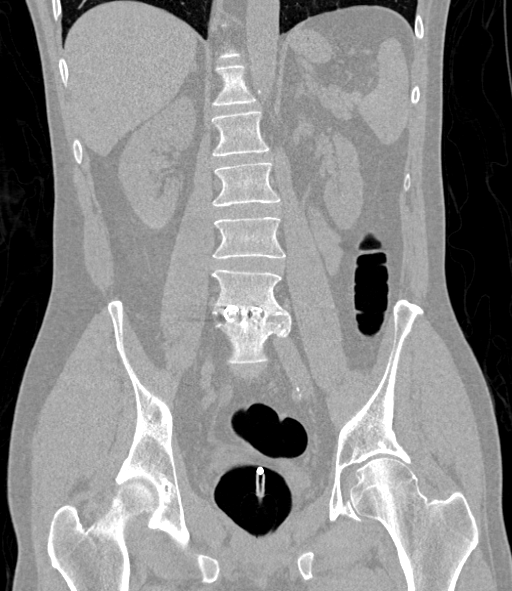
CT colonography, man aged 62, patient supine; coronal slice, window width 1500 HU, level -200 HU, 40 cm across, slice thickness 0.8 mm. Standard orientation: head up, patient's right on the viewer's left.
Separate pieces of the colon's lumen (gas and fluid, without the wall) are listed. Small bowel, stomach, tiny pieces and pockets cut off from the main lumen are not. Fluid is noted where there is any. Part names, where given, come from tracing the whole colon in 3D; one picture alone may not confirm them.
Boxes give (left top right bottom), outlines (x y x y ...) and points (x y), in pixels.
4 separate pieces of colon lumen.
| Part | Side | Place | Width | Content |
| --- | --- | --- | --- | --- |
| rectum | near the midline | (215 466 290 535) | 3.0 cm | gas, with bright residue at its wall |
| sigmoid colon | near the midline | (232 404 306 457) | 3.0 cm | gas |
| descending colon near the sigmoid colon | on the patient's left | (355 253 387 334) | 2.5 cm | gas |
| descending colon | on the patient's left | (361 239 379 248) | 0.7 cm | gas |